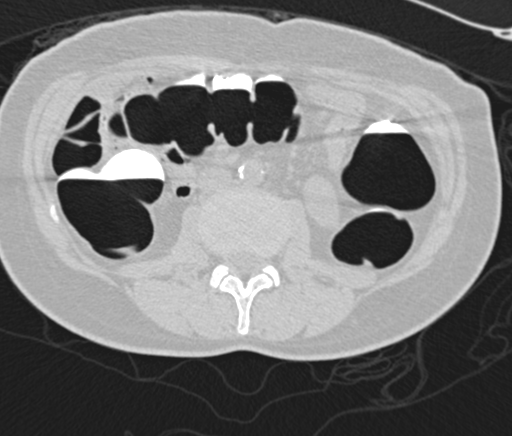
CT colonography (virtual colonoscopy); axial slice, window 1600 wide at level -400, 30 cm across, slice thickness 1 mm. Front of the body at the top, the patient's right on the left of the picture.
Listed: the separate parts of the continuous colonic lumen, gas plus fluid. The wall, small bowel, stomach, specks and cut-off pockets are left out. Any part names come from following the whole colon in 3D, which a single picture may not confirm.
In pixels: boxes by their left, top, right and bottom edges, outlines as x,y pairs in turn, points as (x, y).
Position: prone, as the fluid layers on the anterior side.
Height: about 6 cm above the top of the iliac crests. Colon lumen: 5 pieces.
1. Ascending colon near the hepatic flexure, on the patient's right: (l=58, t=149, r=163, b=257); 4.0 cm wide; fluid fills about 25%, tagged bright, near 900 HU, up to 19 mm deep, fluid at (l=63, t=149, r=163, b=181).
2. Transverse colon near the hepatic flexure, on the patient's right: (l=110, t=115, r=125, b=135); 0.7 cm wide; filled with gas.
3. Transverse colon near the hepatic flexure, near the midline: (l=125, t=73, r=298, b=154); 3.2 cm wide; about 10% fluid, tagged bright, near 880 HU, up to 12 mm deep, fluid at (l=212, t=73, r=250, b=92), (l=175, t=74, r=206, b=88) and (l=256, t=75, r=284, b=84).
4. Descending colon, on the patient's left: (l=332, t=213, r=411, b=267); 2.9 cm wide; filled with gas.
5. Transverse colon, on the patient's left: (l=342, t=121, r=434, b=209); 4.3 cm wide; about 5% fluid, tagged (1420 HU), up to 8 mm deep, fluid at (l=366, t=121, r=406, b=134).